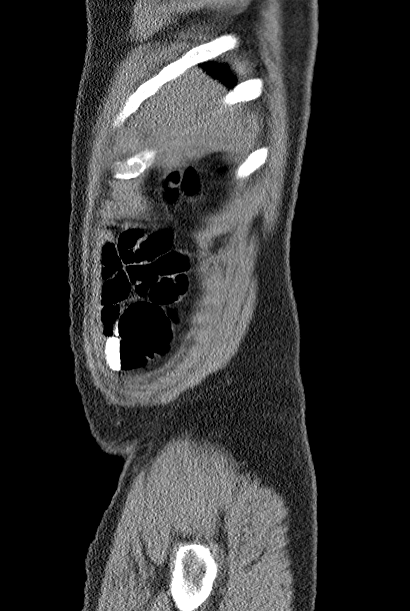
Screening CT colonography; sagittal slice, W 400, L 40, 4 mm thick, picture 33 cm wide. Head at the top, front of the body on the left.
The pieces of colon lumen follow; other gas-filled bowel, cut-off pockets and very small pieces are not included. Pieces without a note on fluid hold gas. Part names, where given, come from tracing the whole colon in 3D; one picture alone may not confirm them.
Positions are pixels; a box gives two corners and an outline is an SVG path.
The fluid lies against the anterior wall of the bowel, so the patient is prone (face down).
The plane lies 16 cm right of the midline. One piece of colon lumen.
1. Cecum near the ascending colon: outline M140 303L160 308L168 321L170 335L163 347L154 349L151 354L143 353V359L137 364L114 367L108 358L107 343L109 340H118L120 343L130 344L123 335H116L115 332L129 307Z; 3.5 cm wide; 15% of it is fluid, tagged bright, near 880 HU, up to 14 mm deep, fluid at x1=115 y1=328 x2=121 y2=335 and x1=106 y1=340 x2=122 y2=367.